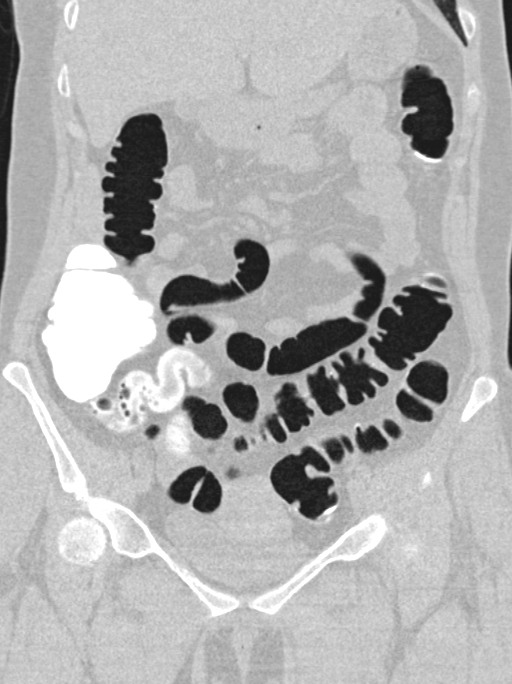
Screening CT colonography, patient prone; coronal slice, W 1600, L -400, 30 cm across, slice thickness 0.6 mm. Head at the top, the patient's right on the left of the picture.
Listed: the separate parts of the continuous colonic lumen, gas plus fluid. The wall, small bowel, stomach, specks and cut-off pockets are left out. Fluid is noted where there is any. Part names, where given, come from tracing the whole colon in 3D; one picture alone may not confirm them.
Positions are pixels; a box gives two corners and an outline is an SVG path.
Colon lumen: 13 pieces.
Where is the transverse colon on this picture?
On the patient's right, x1=102 y1=115 x2=166 y2=260, 2.7 cm wide; near the midline, x1=267 y1=415 x2=285 y2=441, 0.7 cm wide; near the midline, outline M285 384L292 385L294 388L293 395L300 399L305 406L312 411V414H306L308 424H302L298 430H290L285 419L279 413L280 410L278 407L282 399L278 395Z, 1.5 cm wide; on the patient's left, outline M320 367H323L324 376L327 380L337 382L335 392L344 404L341 409L334 410L330 414L324 413L321 409L312 394V389L308 381L309 375L317 374Z, 1.3 cm wide; on the patient's left, outline M341 354H347L354 365H361L363 363L369 369L379 371L386 375L387 380L384 384L380 385L373 377H369L367 380L374 389L373 395L369 396L365 391H362L361 402H349L346 386L339 380L340 373L333 365V363H336L341 367L345 366V363L340 357Z, 1.5 cm wide; on the patient's left, outline M406 287L443 294L444 297L435 295L433 298L440 304H447L451 314L428 346L413 351L414 358L403 357L405 366L396 369L376 354L369 340L373 337L382 341L379 333L388 332L378 324L386 307L402 316V306L394 302V298L409 296L410 292L404 290Z, 2.5 cm wide; splenic flexure running into the transverse colon, on the patient's left, x1=402 y1=66 x2=452 y2=161, 2.2 cm wide, a little fluid, tagged (590 HU), fluid at x1=416 y1=152 x2=437 y2=161.
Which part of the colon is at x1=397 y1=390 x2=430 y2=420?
Sigmoid colon near the descending colon, 1.0 cm wide.
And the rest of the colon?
Cecum near the ascending colon, on the patient's right, outline M78 246L104 248L114 265L97 271L121 276L132 294L151 307L148 318L154 326L149 342L121 359L110 373L106 388L94 396L63 391L44 333L53 324L48 309L55 305L59 285L69 273V254Z, 5.2 cm wide, filled with fluid, tagged (970 HU).
Sigmoid colon, on the patient's left, outline M307 448H311L326 461L328 470H319L308 462L303 467L306 477L331 479L326 493L330 498L333 494L335 497L333 503L313 518L300 511L299 499L289 503L280 495L271 478L273 468L279 461L290 455L299 456Z, 2.0 cm wide, gas, with bright residue at its wall.
Sigmoid colon, on the patient's left, x1=327 y1=441 x2=342 y2=459, 0.8 cm wide.
Sigmoid colon, on the patient's left, x1=357 y1=427 x2=386 y2=451, 1.0 cm wide.
Junction of the sigmoid and descending colon, on the patient's left, x1=407 y1=362 x2=446 y2=402, 1.9 cm wide.